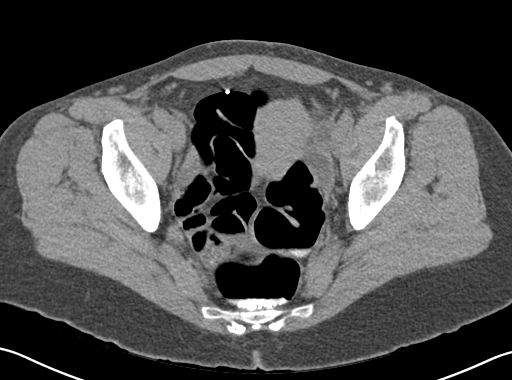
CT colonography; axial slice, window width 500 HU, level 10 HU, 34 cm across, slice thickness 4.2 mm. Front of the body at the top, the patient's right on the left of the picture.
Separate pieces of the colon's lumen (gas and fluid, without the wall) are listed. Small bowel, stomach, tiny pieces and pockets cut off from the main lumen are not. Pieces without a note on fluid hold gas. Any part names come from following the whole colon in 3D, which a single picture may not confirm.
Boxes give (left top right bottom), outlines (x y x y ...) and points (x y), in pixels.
Position: supine, as the fluid layers on the posterior side.
Height: about 11 cm below the iliac crests. Colon lumen: 2 pieces.
| Part | Side | Place | Width | Content |
| --- | --- | --- | --- | --- |
| rectosigmoid region | near the midline | (219 258 298 308) | 2.8 cm | about 20% fluid, tagged bright, near 350 HU, up to 9 mm deep, fluid at (225 295 288 308) |
| sigmoid colon | near the midline | outline (298 163 311 177 307 186 318 194 322 215 313 242 301 254 273 250 271 244 258 239 255 229 258 216 266 208 281 215 293 229 301 228 300 220 291 214 295 212 291 203 274 203 267 197 271 184 281 182) | 2.1 cm | almost all gas |
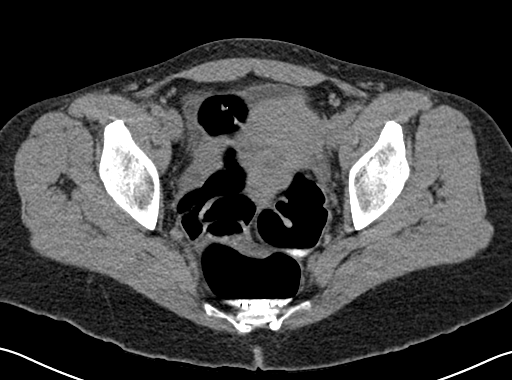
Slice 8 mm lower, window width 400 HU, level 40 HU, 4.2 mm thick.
Colon lumen: 2 pieces.
| Part | Side | Place | Width | Content |
| --- | --- | --- | --- | --- |
| rectosigmoid region | near the midline | (204 247 299 308) | 3.2 cm | about 15% fluid, tagged bright, near 400 HU, up to 9 mm deep, fluid at (220 295 292 308) |
| sigmoid colon | on the patient's left | outline (298 178 315 185 323 198 320 206 326 213 315 242 308 251 301 254 288 251 285 244 269 241 259 226 260 216 270 212 285 229 294 227 293 220 277 204 287 206 290 203 288 193) | 2.2 cm | about 5% fluid, about 150 HU, up to 7 mm deep, fluid at (285 245 311 254) |
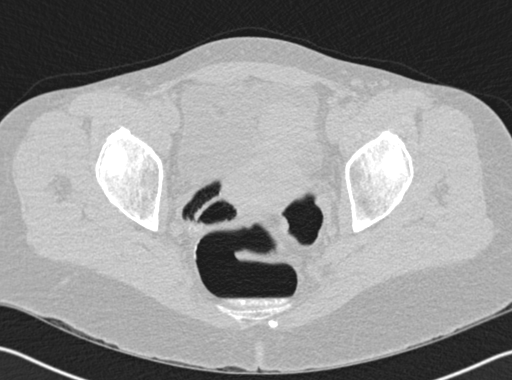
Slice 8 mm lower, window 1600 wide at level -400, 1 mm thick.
The open lumen of the colon shows in 2 places.
| Part | Side | Place | Width | Content |
| --- | --- | --- | --- | --- |
| rectum near the sigmoid colon | near the midline | outline (254 226 266 233 272 247 266 251 241 247 233 251 234 257 239 262 287 265 296 279 289 307 259 320 252 306 219 301 203 282 196 261 198 245 205 236) | 3.2 cm | 15% of it is fluid, contrast-tagged, about 210 HU, fluid at (218 295 291 320) |
| sigmoid colon | on the patient's left | (283 197 322 243) | 2.2 cm | gas |